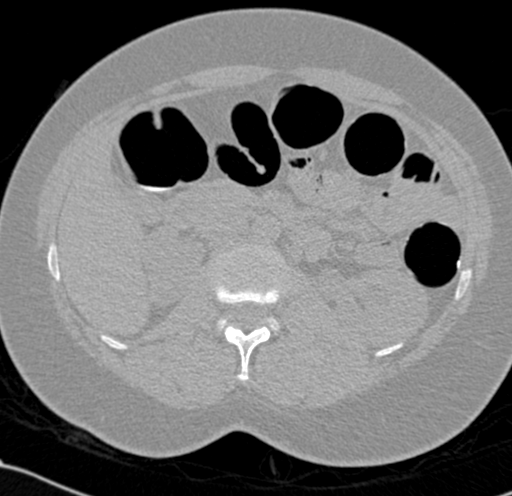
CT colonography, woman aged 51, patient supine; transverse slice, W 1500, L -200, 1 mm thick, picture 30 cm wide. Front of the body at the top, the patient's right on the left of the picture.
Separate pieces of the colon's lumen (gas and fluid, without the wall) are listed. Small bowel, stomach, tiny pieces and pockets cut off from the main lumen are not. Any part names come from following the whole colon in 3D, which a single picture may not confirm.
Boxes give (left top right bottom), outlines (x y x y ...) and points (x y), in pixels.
The slice lies about 8 cm above the iliac crests. 4 separate pieces of colon lumen.
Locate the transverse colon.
On the patient's left, (272 85 342 147), 3.4 cm wide, gas only; on the patient's left, (345 114 403 174), 3.4 cm wide, no fluid.
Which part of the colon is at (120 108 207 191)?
Ascending colon near the hepatic flexure, 3.3 cm wide, under 5% fluid, tagged (420 HU), up to 5 mm deep, fluid at (140 184 169 191).
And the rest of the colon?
Descending colon, on the patient's left, (405 223 459 286), 3.0 cm wide, gas-filled, no fluid.